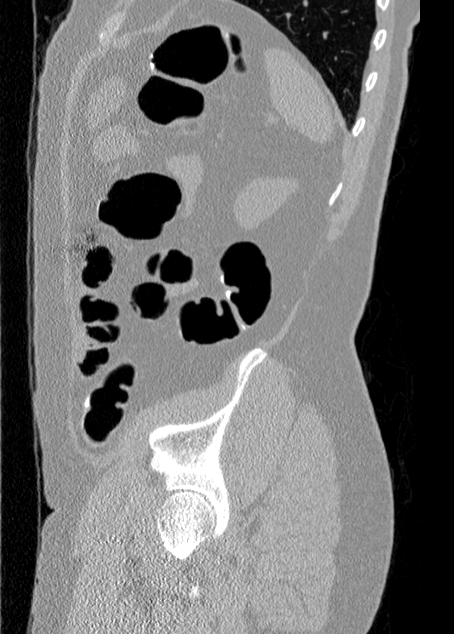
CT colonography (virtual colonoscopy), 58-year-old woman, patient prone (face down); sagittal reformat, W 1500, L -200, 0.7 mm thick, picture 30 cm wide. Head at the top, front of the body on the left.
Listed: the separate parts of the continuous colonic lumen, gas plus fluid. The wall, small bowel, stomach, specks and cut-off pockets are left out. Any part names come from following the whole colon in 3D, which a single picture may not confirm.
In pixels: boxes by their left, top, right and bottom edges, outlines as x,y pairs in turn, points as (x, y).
The plane lies 8 cm left of the midline. The open lumen of the colon shows in 6 places.
| Part | Place | Width | Content |
| --- | --- | --- | --- |
| colonic loop | outline (122,366,130,366,133,372,130,384,124,382,118,384,118,387,127,395,126,400,116,400,113,405,116,409,121,410,121,415,115,426,102,439,96,440,91,437,84,426,87,413,92,409,92,395,95,390,103,388,111,373) | 1.8 cm | gas-filled; some tagged residue lies along the wall |
| colonic loop | (l=96, t=173, r=180, b=238) | 3.8 cm | a trace of fluid |
| colonic loop | (l=138, t=76, r=202, b=123) | 2.8 cm | gas only |
| colonic loop | (l=152, t=27, r=227, b=83) | 3.5 cm | gas-filled; some tagged residue lies along the wall |
| colonic loop | (l=181, t=298, r=238, b=343) | 2.4 cm | gas only |
| colonic loop | (l=221, t=242, r=269, b=324) | 2.8 cm | gas, with bright residue at its wall |